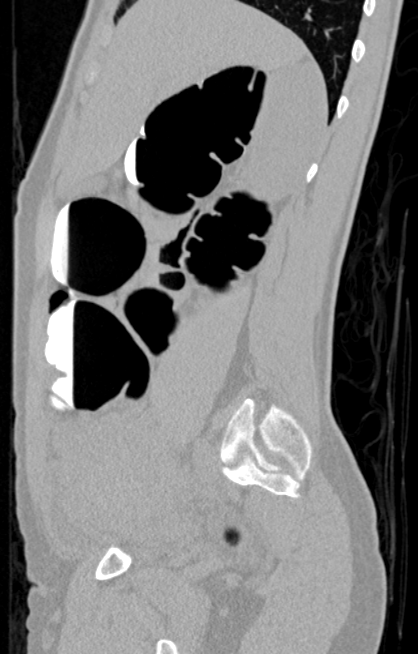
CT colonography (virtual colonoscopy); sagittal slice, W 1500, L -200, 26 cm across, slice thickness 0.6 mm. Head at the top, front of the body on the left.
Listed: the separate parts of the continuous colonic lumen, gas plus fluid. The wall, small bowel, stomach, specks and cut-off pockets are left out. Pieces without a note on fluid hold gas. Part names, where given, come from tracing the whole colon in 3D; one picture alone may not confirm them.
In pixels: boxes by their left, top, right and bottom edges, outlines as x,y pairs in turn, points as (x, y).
Position: prone (face down), as the fluid layers on the front side.
The plane lies 5 cm right of the midline. 5 separate pieces of colon lumen.
1. Colon: (l=45, t=300, r=148, b=409); 4.6 cm wide; about 30% fluid, tagged bright, near 830 HU, up to 20 mm deep, fluid at (l=45, t=300, r=76, b=406).
2. Colon: (l=51, t=198, r=145, b=295); 5.4 cm wide; fluid fills about 15%, contrast-tagged, about 760 HU, up to 13 mm deep, fluid at (l=51, t=204, r=71, b=285).
3. Colon: outline (235,67,252,69,246,85,250,93,257,73,264,76,247,143,238,136,233,138,242,150,229,162,209,151,208,156,220,166,220,177,205,195,187,192,186,196,193,201,188,209,173,213,155,207,140,194,139,189,145,184,135,184,127,178,124,161,129,146,135,138,147,139,146,121,161,103,194,85,201,90,207,78); 4.3 cm wide; fluid fills about 5%, tagged (1350 HU), up to 10 mm deep, fluid at (l=124, t=138, r=140, b=184).
4. Colon: (l=125, t=288, r=175, b=353); 2.7 cm wide.
5. Colon: (l=187, t=193, r=270, b=287); 2.8 cm wide.